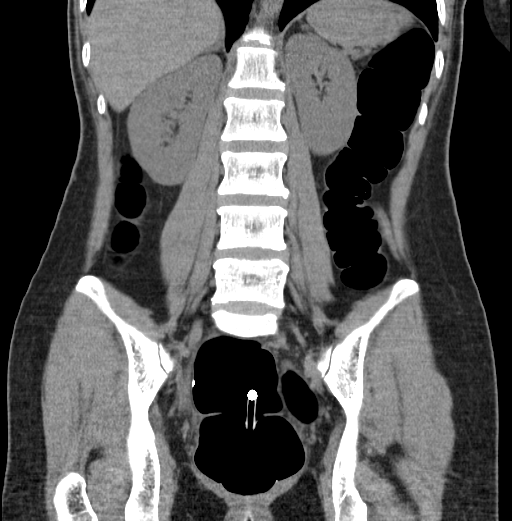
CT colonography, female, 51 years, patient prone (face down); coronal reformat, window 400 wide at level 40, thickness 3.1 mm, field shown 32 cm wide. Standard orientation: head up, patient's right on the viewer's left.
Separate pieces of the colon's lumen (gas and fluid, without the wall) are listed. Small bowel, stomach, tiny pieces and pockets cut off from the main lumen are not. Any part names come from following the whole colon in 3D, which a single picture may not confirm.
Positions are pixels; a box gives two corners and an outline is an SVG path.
Colon lumen: 5 pieces.
1. Ascending colon, on the patient's right: x1=117 y1=225 x2=136 y2=247; 1.1 cm wide; gas only.
2. Ascending colon near the hepatic flexure, on the patient's right: x1=118 y1=184 x2=143 y2=214; 1.6 cm wide; gas only.
3. Rectum near the sigmoid colon, near the midline: x1=194 y1=339 x2=302 y2=493; 3.7 cm wide; gas, with bright residue at its wall.
4. Sigmoid colon, near the midline: x1=285 y1=375 x2=314 y2=418; 1.5 cm wide; filled with gas.
5. Descending colon near the splenic flexure, on the patient's left: outline M415 31L431 42L432 60L410 121L394 128L400 154L391 167L381 165L385 172L376 181L360 175L366 196L351 195L361 201L352 205L356 209L370 212L375 254L384 269L378 281L353 286L343 278L353 265H339L329 241L326 195L334 189L327 173L344 150H355L349 141L364 115L358 107L362 74Z; 3.7 cm wide; gas only.